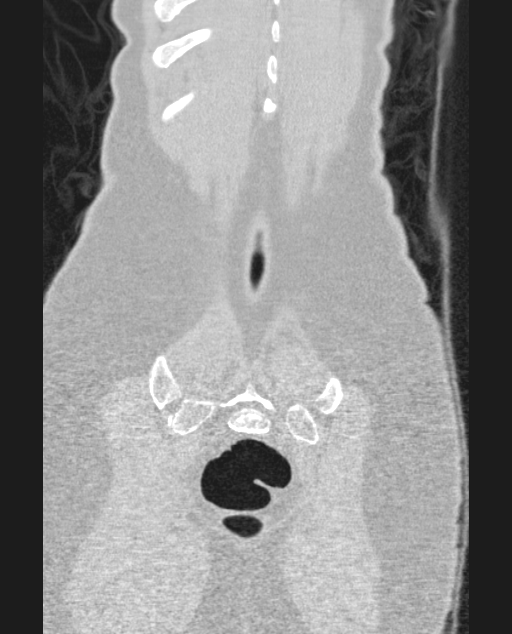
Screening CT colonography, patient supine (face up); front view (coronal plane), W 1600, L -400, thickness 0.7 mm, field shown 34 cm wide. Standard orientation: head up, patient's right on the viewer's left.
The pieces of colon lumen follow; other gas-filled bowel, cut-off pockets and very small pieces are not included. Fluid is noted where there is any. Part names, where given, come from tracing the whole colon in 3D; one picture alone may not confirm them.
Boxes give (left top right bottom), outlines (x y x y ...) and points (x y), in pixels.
The open lumen of the colon shows in 2 places.
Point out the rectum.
Rectum near the sigmoid colon, near the midline, (202 440 290 509), 3.3 cm wide; near the midline, (224 516 260 536), 1.1 cm wide.